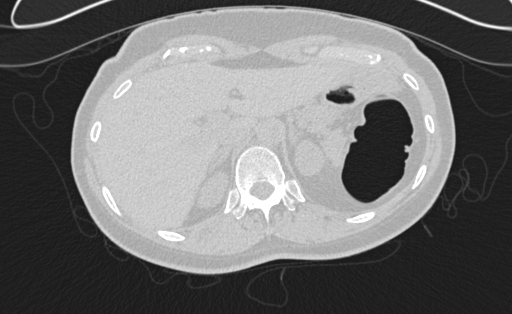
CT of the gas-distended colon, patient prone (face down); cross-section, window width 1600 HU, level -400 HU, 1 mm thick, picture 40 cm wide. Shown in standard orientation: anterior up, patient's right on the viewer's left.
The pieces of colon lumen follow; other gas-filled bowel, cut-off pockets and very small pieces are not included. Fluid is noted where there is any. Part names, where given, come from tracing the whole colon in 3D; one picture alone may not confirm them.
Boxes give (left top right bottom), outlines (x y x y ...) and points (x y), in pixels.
The slice lies about 15 cm above the iliac crests. One piece of colon lumen.
| Part | Side | Place | Width |
| --- | --- | --- | --- |
| splenic flexure | on the patient's left | (342 100 412 201) | 4.4 cm |